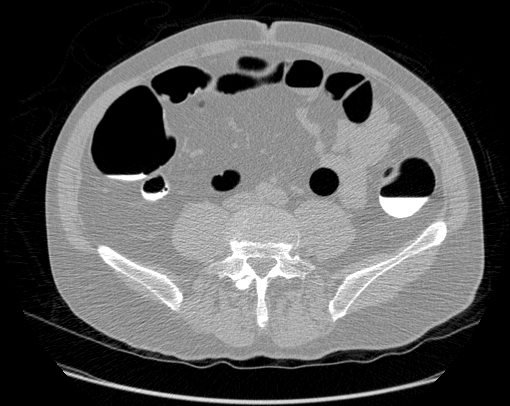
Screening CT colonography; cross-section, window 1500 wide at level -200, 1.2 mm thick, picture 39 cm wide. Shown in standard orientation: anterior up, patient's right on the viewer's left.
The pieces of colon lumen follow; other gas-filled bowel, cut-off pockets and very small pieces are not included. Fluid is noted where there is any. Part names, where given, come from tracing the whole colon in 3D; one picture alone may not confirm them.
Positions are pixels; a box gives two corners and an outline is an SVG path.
Patient supine (face up): fluid settles along the back wall.
The slice lies about 2 cm below the iliac crests. Colon lumen: 2 pieces.
Cecum, on the patient's right, at x1=91 y1=86 x2=175 y2=179: 5.5 cm wide, fluid fills about 5%, tagged (900 HU), up to 6 mm deep, fluid at x1=107 y1=172 x2=145 y2=179. Sigmoid-descending junction, on the patient's left, at x1=380 y1=158 x2=434 y2=217: 2.9 cm wide, about 40% fluid, tagged (1110 HU), up to 18 mm deep, fluid at x1=380 y1=195 x2=427 y2=217.